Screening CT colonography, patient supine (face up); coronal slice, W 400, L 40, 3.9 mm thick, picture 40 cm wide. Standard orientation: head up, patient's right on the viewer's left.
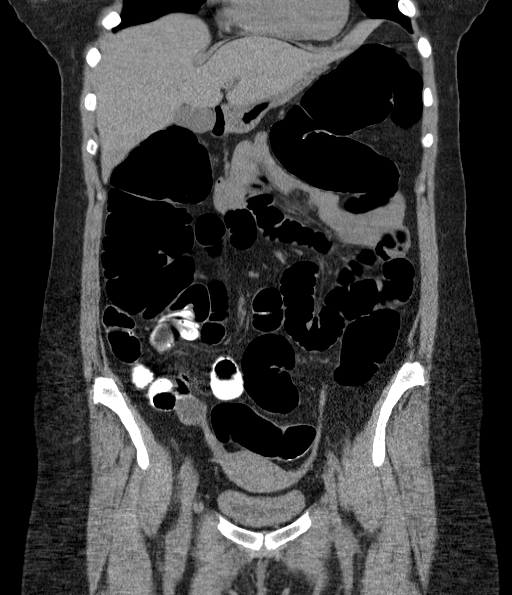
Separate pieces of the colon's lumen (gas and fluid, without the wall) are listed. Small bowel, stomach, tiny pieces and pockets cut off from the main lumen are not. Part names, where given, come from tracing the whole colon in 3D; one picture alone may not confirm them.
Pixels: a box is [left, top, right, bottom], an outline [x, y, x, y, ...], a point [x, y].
Colon lumen: 9 pieces.
| Part | Side | Place | Width | Content |
| --- | --- | --- | --- | --- |
| cecum near the ascending colon | on the patient's right | [103, 190, 192, 315] | 4.3 cm | gas only |
| right colic (hepatic) flexure | on the patient's right | [111, 127, 210, 201] | 4.7 cm | gas-filled, no fluid |
| cecum | on the patient's right | outline [181, 311, 190, 313, 190, 315, 184, 319, 196, 325, 196, 336, 192, 339, 178, 338, 165, 349, 155, 348, 151, 342, 151, 335, 154, 329, 162, 318] | 2.0 cm | about 90% fluid, tagged (450 HU), fluid at [166, 312, 190, 316] and [151, 318, 197, 347] |
| sigmoid colon | near the midline | outline [221, 405, 246, 407, 256, 417, 275, 427, 279, 433, 278, 453, 266, 455, 252, 450, 236, 435, 234, 429, 228, 430, 224, 439, 219, 438, 213, 425, 212, 412] | 2.5 cm | filled with gas |
| sigmoid colon | near the midline | [242, 335, 296, 410] | 2.8 cm | filled with gas |
| transverse colon | on the patient's left | outline [295, 108, 316, 126, 304, 131, 300, 135, 302, 140, 314, 133, 325, 134, 365, 146, 394, 166, 394, 191, 371, 206, 353, 209, 351, 204, 356, 201, 362, 205, 370, 189, 325, 188, 289, 170, 273, 149, 271, 130] | 4.0 cm | gas only |
| sigmoid colon | on the patient's left | [281, 426, 313, 457] | 1.9 cm | gas-filled, no fluid |
| left colic (splenic) flexure running into the transverse colon | on the patient's left | [302, 46, 421, 133] | 4.9 cm | gas only |
| sigmoid-descending junction | on the patient's left | outline [383, 311, 395, 313, 397, 317, 393, 344, 380, 362, 372, 357, 367, 359, 376, 368, 365, 380, 353, 384, 340, 381, 337, 370, 341, 367, 344, 337, 348, 327, 356, 327, 360, 324, 360, 318] | 3.0 cm | gas only |